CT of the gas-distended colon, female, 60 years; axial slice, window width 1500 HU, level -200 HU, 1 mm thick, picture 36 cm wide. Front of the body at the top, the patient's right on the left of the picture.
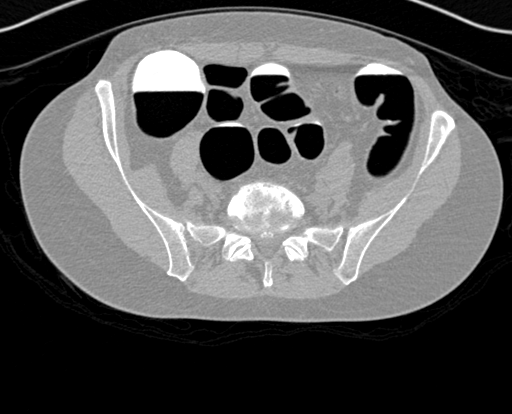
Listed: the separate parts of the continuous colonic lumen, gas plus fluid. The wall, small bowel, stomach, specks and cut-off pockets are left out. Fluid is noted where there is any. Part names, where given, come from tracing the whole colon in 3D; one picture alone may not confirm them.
In pixels: boxes by their left, top, right and bottom edges, outlines as x,y pairs in turn, points as (x, y).
Patient prone (lying on the front): fluid settles along the front wall.
Level: about 4 cm below the top of the iliac crests. Colon lumen: 7 pieces.
1. Cecum, on the patient's right: (l=133, t=55, r=204, b=136); 4.9 cm wide; about 50% fluid, tagged bright, near 830 HU, up to 28 mm deep, fluid at (l=133, t=55, r=204, b=94).
2. Sigmoid colon, near the midline: (l=200, t=127, r=253, b=179); 3.5 cm wide; gas, with bright residue at its wall.
3. Sigmoid colon, near the midline: (l=251, t=63, r=288, b=101); 1.8 cm wide; 35% of it is fluid, contrast-tagged, about 760 HU, up to 11 mm deep, fluid at (l=252, t=63, r=288, b=77).
4. Sigmoid colon, near the midline: (l=258, t=128, r=290, b=162); 1.9 cm wide.
5. Sigmoid colon, near the midline: (l=261, t=93, r=309, b=120); 1.8 cm wide.
6. Sigmoid colon, on the patient's left: (l=295, t=122, r=323, b=158); 1.9 cm wide.
7. Sigmoid colon near the descending colon, on the patient's left: outline (369,64,381,64,400,71,412,89,410,131,397,162,384,174,369,171,370,153,380,137,392,135,384,128,395,126,401,120,379,118,377,115,385,100,383,92,372,104,362,103,358,98,355,80,359,71); 2.2 cm wide; about 10% fluid, tagged (850 HU), up to 9 mm deep, fluid at (l=358, t=64, r=402, b=76).
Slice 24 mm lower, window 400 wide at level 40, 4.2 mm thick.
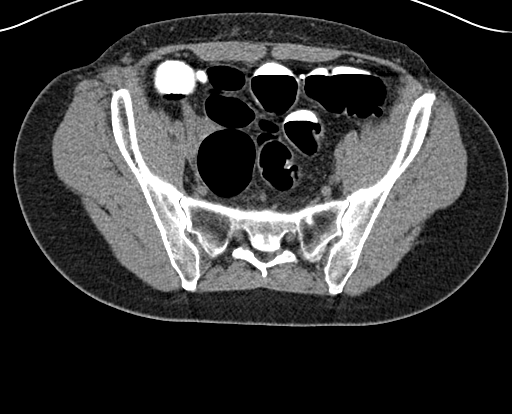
5 separate pieces of colon lumen.
1. Rectosigmoid region, near the midline: (l=198, t=131, r=254, b=193); 3.8 cm wide.
2. Sigmoid colon, near the midline: (l=253, t=64, r=296, b=111); 2.8 cm wide; 20% of it is fluid, tagged bright, near 760 HU, up to 10 mm deep, fluid at (l=256, t=64, r=292, b=77).
3. Sigmoid colon, near the midline: (l=261, t=143, r=290, b=187); 1.6 cm wide.
4. Sigmoid colon, on the patient's left: outline (299,111,308,111,316,118,316,121,312,122,307,127,307,136,313,142,313,149,311,151,300,147,286,131,285,125,287,117); 1.6 cm wide; about 35% fluid, tagged (820 HU), up to 9 mm deep, fluid at (l=286, t=111, r=316, b=123).
5. Sigmoid colon, on the patient's left: (l=306, t=68, r=382, b=115); 2.7 cm wide; 15% of it is fluid, tagged (680 HU), up to 8 mm deep, fluid at (l=308, t=68, r=368, b=79).
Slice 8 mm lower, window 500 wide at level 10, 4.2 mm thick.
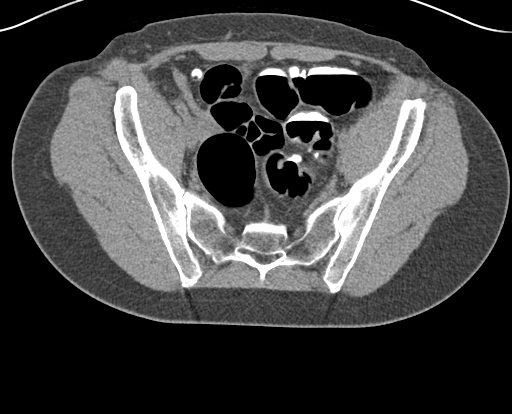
5 separate pieces of colon lumen.
1. Rectosigmoid region, near the midline: (l=198, t=135, r=254, b=203); 3.9 cm wide.
2. Sigmoid colon, near the midline: (l=257, t=70, r=296, b=117); 2.1 cm wide; fluid fills about 10%, tagged bright, near 740 HU, up to 6 mm deep, fluid at (l=261, t=70, r=286, b=78).
3. Sigmoid colon, near the midline: outline (273,158,274,169,277,171,283,171,286,167,286,164,289,162,294,164,295,174,298,178,303,179,306,182,306,186,302,191,294,195,291,194,291,189,288,185,284,187,282,192,271,184,268,165); 1.2 cm wide; gas-filled; some tagged residue lies along the wall.
4. Sigmoid colon, on the patient's left: (l=287, t=113, r=329, b=140); 1.5 cm wide; fluid fills about 35%, contrast-tagged, about 720 HU, up to 8 mm deep, fluid at (l=290, t=113, r=326, b=123).
5. Sigmoid colon, on the patient's left: (l=291, t=68, r=368, b=113); 2.8 cm wide; about 20% fluid, tagged bright, near 720 HU, up to 8 mm deep, fluid at (l=291, t=68, r=354, b=79).